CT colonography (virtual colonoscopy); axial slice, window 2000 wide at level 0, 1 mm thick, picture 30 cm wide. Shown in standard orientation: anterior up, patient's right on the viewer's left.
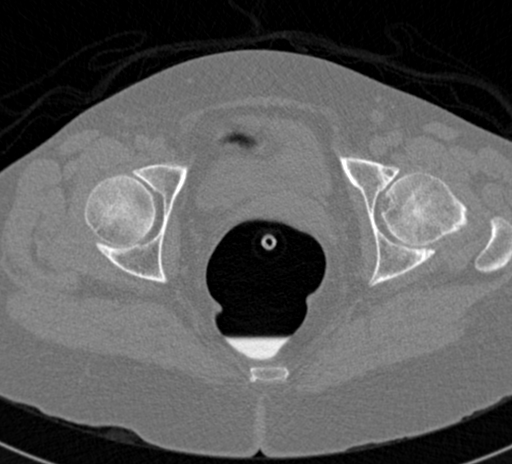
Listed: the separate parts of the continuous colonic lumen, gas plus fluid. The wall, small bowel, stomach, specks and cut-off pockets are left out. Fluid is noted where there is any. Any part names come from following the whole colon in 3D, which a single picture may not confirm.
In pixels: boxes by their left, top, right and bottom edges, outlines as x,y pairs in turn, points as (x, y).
The fluid lies against the back wall of the bowel, so the patient is supine (face up).
The slice lies about 13 cm below the iliac crests. Colon lumen: one piece.
1. Rectum, near the midline: (l=207, t=221, r=324, b=360); 6.0 cm wide; about 10% fluid, tagged (780 HU), up to 16 mm deep, fluid at (l=225, t=334, r=288, b=360).
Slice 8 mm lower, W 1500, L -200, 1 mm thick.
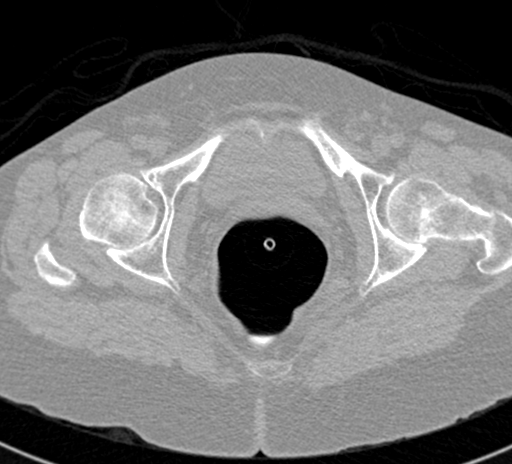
The open lumen of the colon shows in one place.
1. Rectum, near the midline: (l=218, t=218, r=326, b=345); 5.5 cm wide; a little fluid, tagged (340 HU), up to 8 mm deep, fluid at (l=249, t=332, r=277, b=345).
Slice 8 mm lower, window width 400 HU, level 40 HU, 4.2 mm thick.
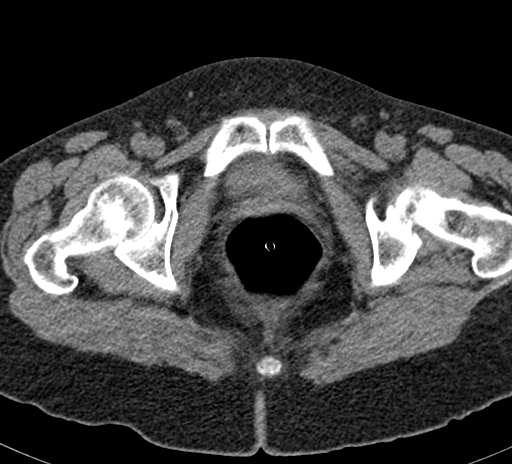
The open lumen of the colon shows in one place.
1. Rectum, near the midline: (l=231, t=217, r=318, b=286); 3.8 cm wide.